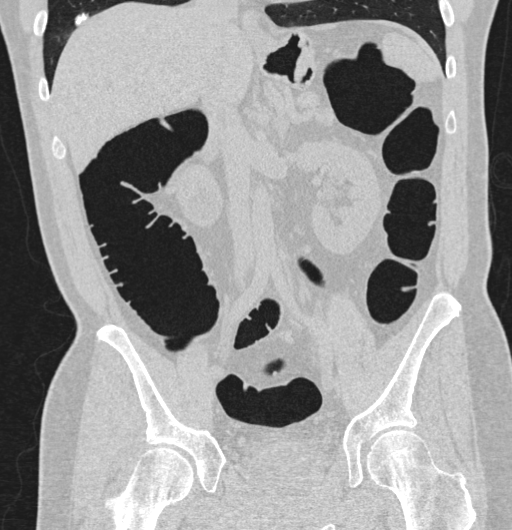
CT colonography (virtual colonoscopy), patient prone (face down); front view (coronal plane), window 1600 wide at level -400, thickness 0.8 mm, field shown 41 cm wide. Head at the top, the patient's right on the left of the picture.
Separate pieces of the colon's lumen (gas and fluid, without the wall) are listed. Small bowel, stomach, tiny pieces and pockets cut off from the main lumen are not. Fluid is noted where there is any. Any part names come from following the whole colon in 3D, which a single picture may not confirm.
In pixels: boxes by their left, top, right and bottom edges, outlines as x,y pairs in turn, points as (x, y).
7 separate pieces of colon lumen.
1. Stretch from the hepatic flexure to the cecum-ascending junction, on the patient's right: outline (187,110,205,118,200,148,153,192,119,182,139,196,132,205,143,200,152,206,147,214,156,215,145,229,165,216,171,220,168,228,177,224,185,233,182,240,191,238,206,284,215,291,212,325,171,349,165,340,171,337,155,331,118,290,124,282,115,282,111,274,118,268,109,270,104,262,109,256,100,249,107,243,99,245,91,230,80,175,116,136,151,119,172,132,165,118); 6.3 cm wide.
2. Sigmoid colon near the rectum, across the midline: (l=216, t=374, r=321, b=426); 3.1 cm wide.
3. Sigmoid colon, near the midline: (l=268, t=360, r=281, b=372); 0.6 cm wide.
4. Descending colon running into the left colic (splenic) flexure, on the patient's left: outline (365,44,373,44,385,65,400,70,414,83,409,93,410,104,375,134,342,123,324,83,329,66,341,60,355,61); 5.7 cm wide.
5. Junction of the sigmoid and descending colon, on the patient's left: (l=367, t=260, r=416, b=322); 2.9 cm wide.
6. Descending colon, on the patient's left: (l=383, t=108, r=438, b=173); 3.9 cm wide.
7. Descending colon, on the patient's left: (l=384, t=179, r=435, b=260); 3.4 cm wide.